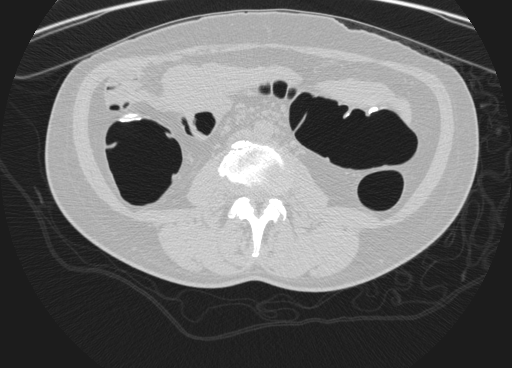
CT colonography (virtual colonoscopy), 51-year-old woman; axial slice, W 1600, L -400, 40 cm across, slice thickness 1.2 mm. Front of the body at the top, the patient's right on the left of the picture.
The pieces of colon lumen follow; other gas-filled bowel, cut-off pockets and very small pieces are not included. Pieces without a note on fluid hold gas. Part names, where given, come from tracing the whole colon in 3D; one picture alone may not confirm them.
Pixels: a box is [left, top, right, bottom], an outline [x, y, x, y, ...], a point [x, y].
Patient prone (lying on the front): fluid settles along the front wall.
Level: about 4 cm above the top of the iliac crests. 4 separate pieces of colon lumen.
1. Ascending colon, on the patient's right: [106, 114, 181, 204]; 4.9 cm wide; a little fluid, tagged bright, near 520 HU, up to 7 mm deep, fluid at [119, 114, 140, 122].
2. Transverse colon, near the midline: [273, 82, 286, 97]; 0.9 cm wide.
3. Transverse colon, on the patient's left: [290, 93, 416, 168]; 4.2 cm wide; under 5% fluid, tagged bright, near 1020 HU, up to 7 mm deep, fluid at [367, 107, 381, 115].
4. Descending colon, on the patient's left: [358, 171, 402, 210]; 2.9 cm wide.